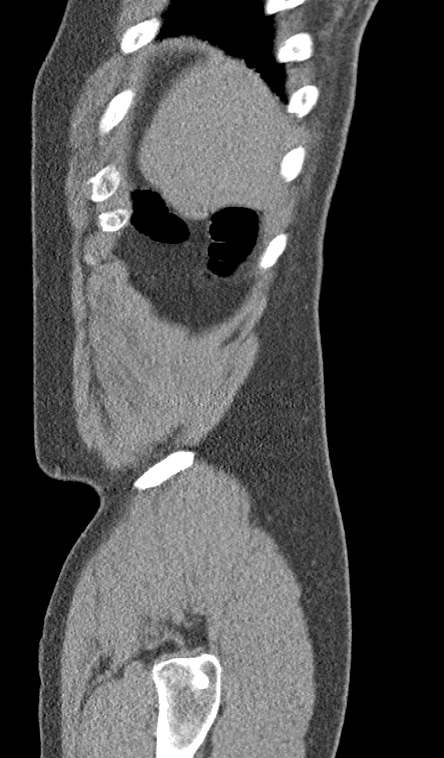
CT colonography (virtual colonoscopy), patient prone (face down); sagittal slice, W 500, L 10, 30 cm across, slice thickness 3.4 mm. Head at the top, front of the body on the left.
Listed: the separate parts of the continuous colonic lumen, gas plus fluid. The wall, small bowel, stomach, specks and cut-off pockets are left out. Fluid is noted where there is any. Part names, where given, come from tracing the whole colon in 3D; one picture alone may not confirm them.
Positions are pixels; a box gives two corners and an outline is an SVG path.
The plane lies 14 cm right of the midline. Colon lumen: 3 pieces.
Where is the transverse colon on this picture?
Outline M138 194L157 196L166 212L183 223L186 235L178 241H162L139 229L133 219L139 206L136 201Z, 2.1 cm wide.
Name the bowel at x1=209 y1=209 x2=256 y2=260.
Ascending colon, 1.8 cm wide.
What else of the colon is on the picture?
Ascending colon, x1=211 y1=261 x2=231 y2=273, 0.6 cm wide.